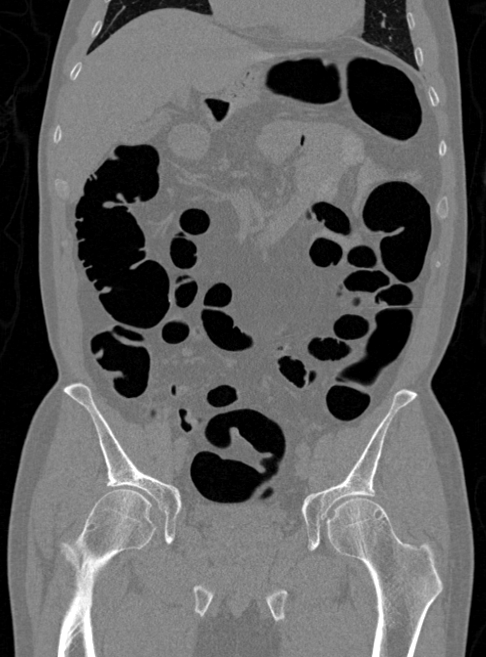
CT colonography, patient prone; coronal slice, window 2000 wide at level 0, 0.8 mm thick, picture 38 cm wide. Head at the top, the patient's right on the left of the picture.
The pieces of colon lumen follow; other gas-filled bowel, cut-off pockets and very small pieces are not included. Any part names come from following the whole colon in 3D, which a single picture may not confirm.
Boxes give (left top right bottom), outlines (x y x y ...) and points (x y), in pixels.
Colon lumen: 9 pieces.
Colon, on the patient's right, at outline (121 145 149 145 158 157 158 186 151 198 144 201 138 194 128 202 118 191 120 202 101 204 125 207 142 232 137 250 144 256 128 268 149 260 166 273 168 307 147 327 120 321 105 308 99 296 112 287 98 290 98 279 86 272 93 265 84 266 78 255 85 238 77 236 76 222 84 218 76 216 76 208 85 184 91 175 98 178 95 173 107 160 119 159 115 150): 4.3 cm wide, gas only. Colon, on the patient's right, at outline (106 332 123 345 142 347 147 352 149 361 146 386 140 394 129 397 121 394 115 388 114 380 123 379 126 376 120 369 107 369 97 360 103 356 104 349 101 347 93 352 92 340 97 335): 2.3 cm wide, gas-filled, no fluid. Colon, on the patient's right, at (114 325 142 340): 0.6 cm wide, gas-filled, no fluid. Colon, near the midline, at outline (241 409 259 412 276 424 283 436 283 452 275 463 275 472 262 480 248 497 238 501 214 500 200 492 191 476 191 466 199 452 240 462 259 474 267 471 265 459 274 455 258 450 236 426 228 428 229 442 225 446 208 439 206 428 211 419): 3.2 cm wide, no fluid. Colon, on the patient's left, at (267 59 339 102): 3.2 cm wide, gas only. Colon, on the patient's left, at (327 386 369 420): 2.5 cm wide, no fluid. Colon, on the patient's left, at outline (386 309 406 309 411 314 409 332 403 346 395 358 379 368 370 382 344 377 342 374 348 367 366 357 369 339 377 328 376 315): 2.6 cm wide, filled with gas. Colon, on the patient's left, at (348 58 420 139): 4.8 cm wide, filled with gas. Colon, on the patient's left, at (363 182 430 281): 3.5 cm wide, no fluid.